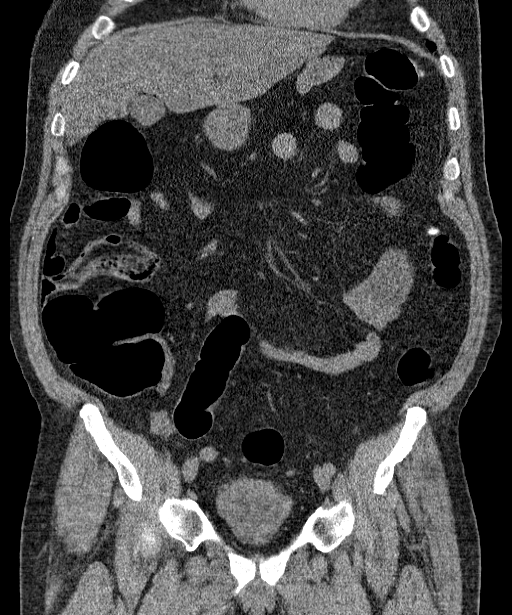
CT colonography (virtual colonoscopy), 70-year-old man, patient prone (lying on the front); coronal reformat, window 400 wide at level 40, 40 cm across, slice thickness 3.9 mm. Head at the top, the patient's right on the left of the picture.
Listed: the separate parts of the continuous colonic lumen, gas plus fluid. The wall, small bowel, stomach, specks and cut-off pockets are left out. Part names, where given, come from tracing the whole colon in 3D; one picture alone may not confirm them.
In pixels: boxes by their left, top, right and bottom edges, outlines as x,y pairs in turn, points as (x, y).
8 separate pieces of colon lumen.
1. Stretch from the ascending colon to the cecum, on the patient's right: (l=44, t=291, r=162, b=394); 4.1 cm wide; filled with gas.
2. Right colic (hepatic) flexure, on the patient's right: (l=81, t=122, r=151, b=191); 4.9 cm wide; gas only.
3. Sigmoid colon, on the patient's right: outline (230,317,242,320,247,328,247,337,240,343,237,356,225,371,220,392,208,404,198,406,210,416,208,429,200,435,188,437,177,426,175,411,186,398,184,396,197,370,197,363,204,360,201,355,207,340); 2.6 cm wide; no fluid.
4. Upper rectum or lowest sigmoid colon, near the midline: (l=245, t=430, r=282, b=463); 2.4 cm wide; gas-filled, no fluid.
5. Transverse colon, on the patient's left: (l=356, t=78, r=412, b=190); 3.1 cm wide; gas only.
6. Splenic flexure running into the transverse colon, on the patient's left: (l=366, t=50, r=416, b=87); 2.5 cm wide; gas only.
7. Sigmoid-descending junction, on the patient's left: (l=399, t=350, r=428, b=384); 1.7 cm wide; gas-filled, no fluid.
8. Descending colon, on the patient's left: (l=434, t=245, r=459, b=286); 1.8 cm wide; gas only.